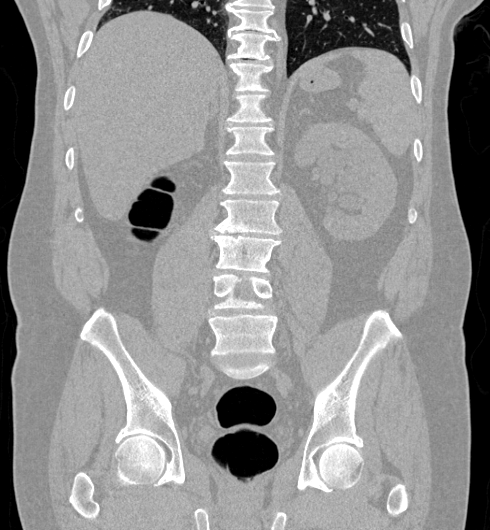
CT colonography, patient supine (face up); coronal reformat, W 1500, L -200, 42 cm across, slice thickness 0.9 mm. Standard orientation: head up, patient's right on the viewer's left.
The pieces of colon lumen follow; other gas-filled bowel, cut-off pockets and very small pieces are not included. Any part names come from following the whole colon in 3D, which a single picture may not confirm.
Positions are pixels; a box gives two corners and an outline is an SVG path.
Colon lumen: 5 pieces.
Ascending colon, on the patient's right, at x1=129 y1=189 x2=172 y2=228: 2.9 cm wide, gas-filled, no fluid. Ascending colon, on the patient's right, at x1=132 y1=229 x2=157 y2=239: 0.8 cm wide, gas-filled, no fluid. Ascending colon, on the patient's right, at x1=152 y1=178 x2=174 y2=191: 1.0 cm wide, filled with gas. Rectum, near the midline, at x1=212 y1=431 x2=277 y2=476: 3.6 cm wide, gas-filled, no fluid. Rectum, near the midline, at x1=217 y1=387 x2=275 y2=427: 3.0 cm wide, filled with gas.